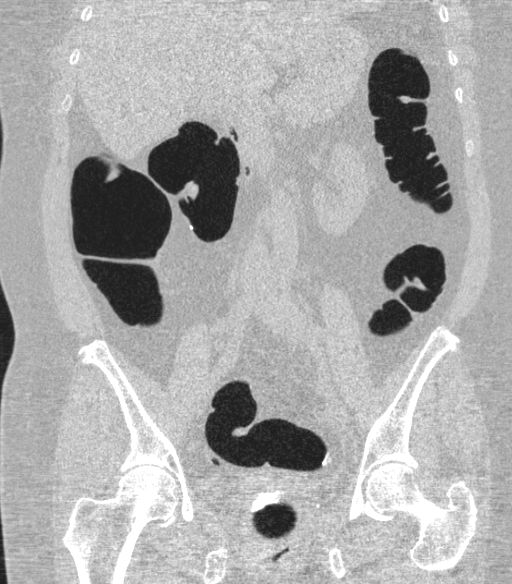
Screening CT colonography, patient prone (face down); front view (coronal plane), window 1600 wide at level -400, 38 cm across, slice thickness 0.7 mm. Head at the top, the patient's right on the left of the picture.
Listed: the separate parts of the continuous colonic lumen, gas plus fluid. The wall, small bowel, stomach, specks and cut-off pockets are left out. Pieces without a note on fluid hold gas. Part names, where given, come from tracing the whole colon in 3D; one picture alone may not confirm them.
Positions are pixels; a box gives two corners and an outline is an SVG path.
Colon lumen: 8 pieces.
| Part | Side | Place | Width | Content |
| --- | --- | --- | --- | --- |
| hepatic flexure running into the upper cecum or lowest ascending colon | on the patient's right | x1=72 y1=158 x2=170 y2=257 | 5.9 cm | gas |
| cecum | on the patient's right | outline M89 259L148 267L156 280L160 296L158 318L147 324L125 322L98 283L88 275L84 260Z | 3.6 cm | gas |
| transverse colon | on the patient's right | outline M192 122L208 126L216 135V146L222 138L228 139L238 159L230 225L221 237L213 240L198 237L179 203L184 200L188 204V197L193 202L199 184L191 179L173 193L149 173L152 150L176 137L184 124Z | 3.6 cm | gas |
| sigmoid colon | across the midline | outline M235 382L247 385L255 412L248 424L230 431L232 437L246 436L254 426L280 419L319 438L325 449L320 464L310 470L284 468L268 460L249 466L231 462L215 451L206 436L208 417L216 410L212 404L216 393Z | 3.2 cm | gas, with bright residue at its wall |
| rectum | near the midline | x1=250 y1=499 x2=294 y2=536 | 2.2 cm | 15% of it is fluid, contrast-tagged, about 1650 HU, fluid at x1=250 y1=500 x2=282 y2=509 |
| splenic flexure running into the transverse colon | on the patient's left | outline M388 49L415 58L426 74V96L395 97L402 104L420 102L425 107L423 124L414 125L411 130L424 129L434 148L424 158L437 157L432 166L440 165L446 173V179L434 187L448 186L436 198L449 194L450 205L445 210L437 211L424 199L401 190L404 182L393 181L386 167V161L393 157L385 155V146L375 136V121L382 118L370 109L369 78L375 60Z | 3.2 cm | gas |
| sigmoid-descending junction | on the patient's left | outline M392 300L398 302L406 309L410 319L405 325L398 326L395 330L393 328V330L383 333L382 335L378 332H374L369 324L373 316L376 312L383 310L384 304Z | 1.8 cm | gas |
| descending colon | on the patient's left | outline M415 245L435 248L443 261L444 279L440 290L429 306L421 311L413 310L401 298L407 288L420 291L429 289L418 276H413L410 280L403 275L402 281L395 289L387 286L384 277L391 261Z | 2.4 cm | gas |